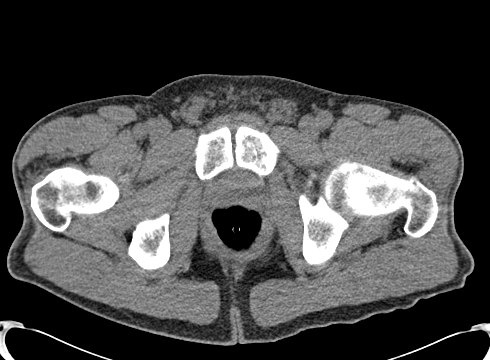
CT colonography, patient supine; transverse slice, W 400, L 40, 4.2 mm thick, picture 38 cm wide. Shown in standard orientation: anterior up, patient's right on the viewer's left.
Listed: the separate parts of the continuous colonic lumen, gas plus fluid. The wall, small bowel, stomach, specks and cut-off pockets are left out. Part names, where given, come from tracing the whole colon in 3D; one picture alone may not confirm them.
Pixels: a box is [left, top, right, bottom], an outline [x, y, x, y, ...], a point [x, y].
Height: about 17 cm below the iliac crests. One piece of colon lumen.
1. Rectum, near the midline: [213, 209, 258, 245]; 2.7 cm wide; no fluid.